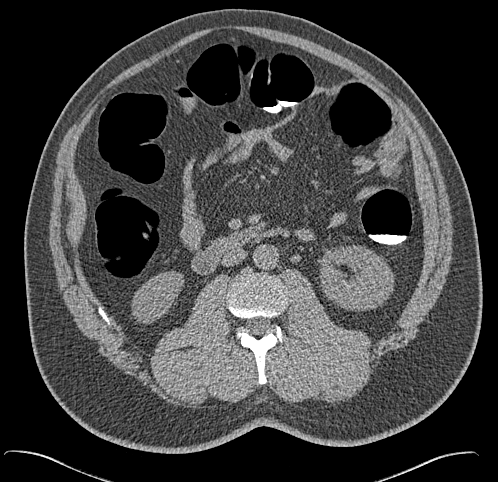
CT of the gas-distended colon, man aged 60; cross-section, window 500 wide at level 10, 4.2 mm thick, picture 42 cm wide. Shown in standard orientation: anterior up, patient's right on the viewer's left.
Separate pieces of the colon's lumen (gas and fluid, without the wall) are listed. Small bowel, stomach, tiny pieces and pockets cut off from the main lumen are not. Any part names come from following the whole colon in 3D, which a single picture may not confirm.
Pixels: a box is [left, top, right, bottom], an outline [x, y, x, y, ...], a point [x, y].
Patient supine: fluid settles along the back wall.
Height: about 7 cm above the top of the iliac crests. Colon lumen: 7 pieces.
1. Ascending colon, on the patient's right: [96, 197, 156, 275]; 3.1 cm wide; gas-filled, no fluid.
2. Transverse colon, on the patient's right: [99, 94, 165, 182]; 4.0 cm wide; gas-filled, no fluid.
3. Transverse colon, on the patient's right: [188, 45, 239, 103]; 3.5 cm wide; gas-filled, no fluid.
4. Transverse colon, near the midline: [240, 49, 252, 69]; 1.0 cm wide; gas-filled, no fluid.
5. Transverse colon, near the midline: [252, 56, 312, 111]; 3.3 cm wide; about 10% fluid, contrast-tagged, about 1360 HU, fluid at [264, 98, 296, 111].
6. Sigmoid colon, on the patient's left: [331, 84, 389, 144]; 4.0 cm wide; no fluid.
7. Descending colon, on the patient's left: [362, 191, 410, 243]; 3.9 cm wide; about 15% fluid, tagged bright, near 1450 HU, up to 9 mm deep, fluid at [370, 233, 405, 243].